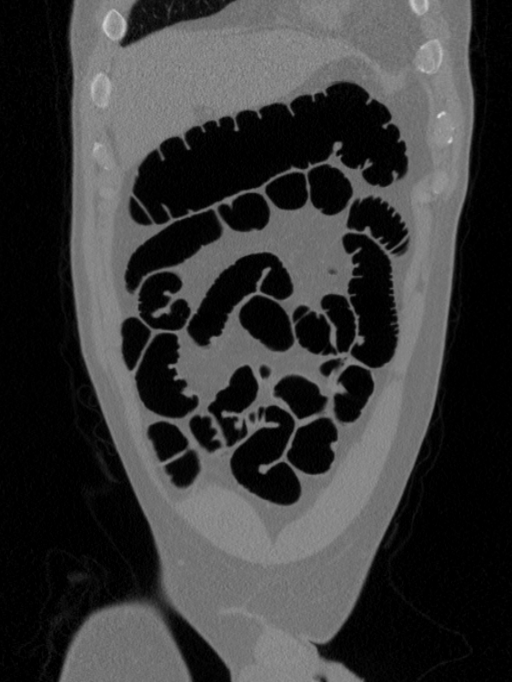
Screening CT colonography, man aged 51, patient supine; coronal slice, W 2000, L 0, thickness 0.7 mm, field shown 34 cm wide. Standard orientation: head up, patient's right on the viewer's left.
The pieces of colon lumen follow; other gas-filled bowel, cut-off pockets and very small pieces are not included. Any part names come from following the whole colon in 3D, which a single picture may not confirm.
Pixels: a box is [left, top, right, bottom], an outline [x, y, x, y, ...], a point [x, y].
5 separate pieces of colon lumen.
1. Right colic (hepatic) flexure running into the ascending colon, on the patient's right: [131, 199, 150, 224]; 0.7 cm wide; gas only.
2. Transverse colon running into the right colic (hepatic) flexure, across the midline: outline [339, 83, 363, 89, 366, 105, 374, 100, 390, 115, 381, 128, 393, 125, 398, 131, 405, 169, 400, 176, 392, 169, 386, 185, 363, 175, 373, 164, 369, 157, 362, 166, 347, 166, 337, 155, 343, 143, 334, 141, 323, 160, 308, 161, 304, 168, 291, 164, 258, 186, 197, 210, 187, 208, 174, 217, 161, 203, 168, 218, 161, 223, 134, 193, 147, 157, 156, 151, 165, 160, 166, 140, 177, 137, 190, 150, 186, 134, 194, 127, 204, 133, 206, 123, 219, 127, 228, 117, 237, 132, 241, 112, 261, 119, 262, 108, 275, 104, 293, 117, 293, 101, 307, 95, 314, 102, 316, 94, 327, 96]; 4.4 cm wide; gas-filled, no fluid.
3. Cecum, on the patient's right: outline [158, 423, 175, 426, 186, 442, 183, 449, 174, 452, 164, 460, 161, 460, 154, 440, 150, 437, 149, 433, 150, 426]; 1.8 cm wide; gas-filled, no fluid.
4. Cecum, on the patient's right: outline [190, 451, 195, 457, 197, 465, 196, 472, 188, 483, 186, 483, 185, 485, 184, 483, 182, 485, 178, 485, 173, 480, 173, 475, 166, 467, 167, 465, 182, 458]; 1.5 cm wide; no fluid.
5. Cecum, on the patient's right: outline [195, 417, 199, 417, 200, 419, 209, 419, 208, 427, 214, 430, 214, 433, 210, 438, 210, 441, 214, 442, 216, 440, 218, 443, 218, 447, 210, 450, 205, 445, 202, 444, 195, 436, 190, 425, 191, 420]; 1.2 cm wide; gas-filled, no fluid.